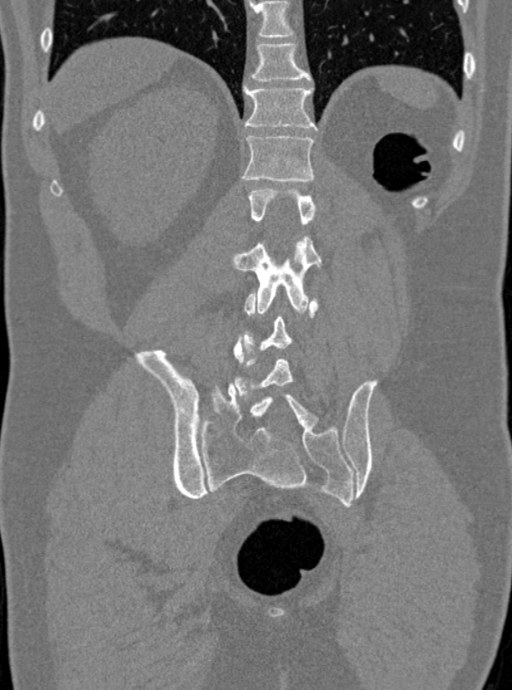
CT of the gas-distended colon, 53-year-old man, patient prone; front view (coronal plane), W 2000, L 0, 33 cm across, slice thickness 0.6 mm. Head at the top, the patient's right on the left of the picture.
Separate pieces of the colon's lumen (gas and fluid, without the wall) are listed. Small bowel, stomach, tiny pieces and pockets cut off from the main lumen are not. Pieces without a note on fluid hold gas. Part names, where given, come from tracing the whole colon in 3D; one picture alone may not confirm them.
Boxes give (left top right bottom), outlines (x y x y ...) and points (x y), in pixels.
Colon lumen: 2 pieces.
| Part | Side | Place | Width |
| --- | --- | --- | --- |
| rectum near the sigmoid colon | near the midline | (238 518 323 593) | 3.9 cm |
| descending colon | on the patient's left | (373 133 429 190) | 2.5 cm |